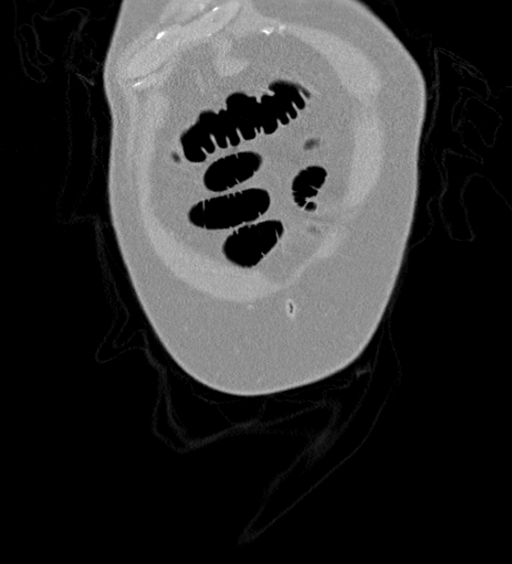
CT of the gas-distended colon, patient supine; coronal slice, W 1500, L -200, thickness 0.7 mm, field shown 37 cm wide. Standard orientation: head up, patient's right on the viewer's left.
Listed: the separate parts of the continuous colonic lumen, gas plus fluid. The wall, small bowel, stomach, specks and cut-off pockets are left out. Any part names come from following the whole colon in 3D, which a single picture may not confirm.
Pixels: a box is [left, top, right, bottom], an outline [x, y, x, y, ...], a point [x, y].
The open lumen of the colon shows in one place.
1. Transverse colon, across the midline: outline [276, 83, 292, 85, 302, 99, 301, 108, 290, 102, 296, 114, 294, 117, 286, 110, 286, 123, 277, 117, 276, 127, 271, 133, 265, 133, 261, 125, 259, 130, 254, 126, 252, 138, 244, 138, 236, 127, 237, 144, 232, 145, 226, 135, 225, 147, 219, 146, 210, 133, 213, 150, 210, 152, 201, 146, 204, 159, 199, 161, 186, 157, 181, 138, 198, 122, 201, 114, 218, 115, 221, 110, 225, 111, 227, 99, 234, 94, 253, 97, 261, 104, 263, 96, 275, 94, 270, 87]; 2.4 cm wide; no fluid.